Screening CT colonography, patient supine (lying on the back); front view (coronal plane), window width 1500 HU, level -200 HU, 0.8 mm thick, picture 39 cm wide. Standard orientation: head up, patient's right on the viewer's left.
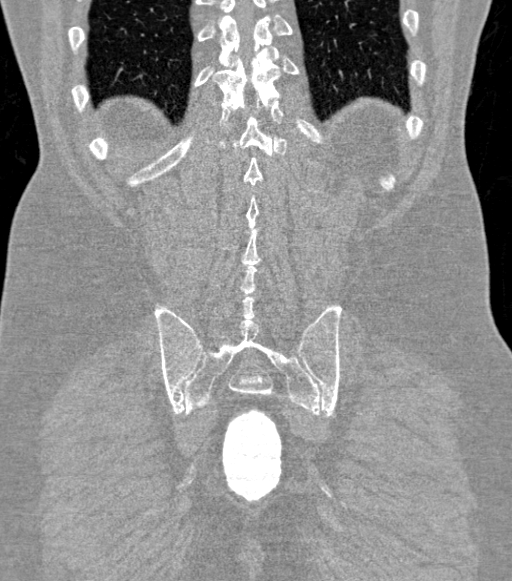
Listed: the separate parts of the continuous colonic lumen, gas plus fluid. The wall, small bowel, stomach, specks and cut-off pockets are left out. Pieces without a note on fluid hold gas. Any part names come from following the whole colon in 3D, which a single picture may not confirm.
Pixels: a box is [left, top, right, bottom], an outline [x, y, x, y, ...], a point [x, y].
One piece of colon lumen.
Rectum near the sigmoid colon, near the midline, at [223, 410, 280, 501]: 4.4 cm wide, filled with fluid, tagged bright, near 680 HU.